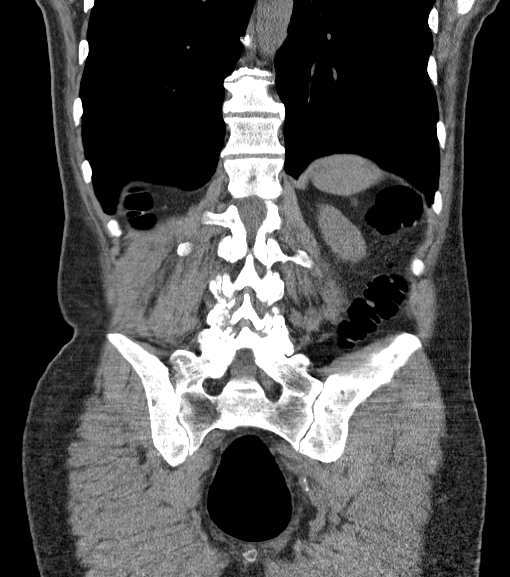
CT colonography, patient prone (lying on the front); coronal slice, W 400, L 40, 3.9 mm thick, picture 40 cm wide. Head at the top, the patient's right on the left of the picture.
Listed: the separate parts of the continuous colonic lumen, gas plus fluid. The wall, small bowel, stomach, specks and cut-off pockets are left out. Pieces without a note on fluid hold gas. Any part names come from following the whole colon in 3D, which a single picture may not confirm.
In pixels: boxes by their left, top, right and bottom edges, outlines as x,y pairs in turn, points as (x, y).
The open lumen of the colon shows in 5 places.
Right colic (hepatic) flexure, on the patient's right, at (l=130, t=196, r=144, b=208): 0.8 cm wide. Rectum, near the midline, at (l=209, t=437, r=289, b=539): 5.9 cm wide. Descending colon, on the patient's left, at outline (360,302,363,303,376,318,375,319,370,315,365,314,364,316,373,324,373,327,371,329,366,330,357,326,356,328,363,334,358,336,355,335,353,338,344,333,344,331,346,329,345,326,353,324,353,311,355,310,357,303): 1.1 cm wide. Descending colon, on the patient's left, at outline (379,278,387,280,400,294,400,298,398,300,392,297,388,299,395,306,393,312,385,316,380,315,377,311,377,303,374,299,366,295,367,291,370,291,372,288,376,288,375,281): 1.4 cm wide. Descending colon, on the patient's left, at (l=371, t=189, r=418, b=230): 2.5 cm wide.